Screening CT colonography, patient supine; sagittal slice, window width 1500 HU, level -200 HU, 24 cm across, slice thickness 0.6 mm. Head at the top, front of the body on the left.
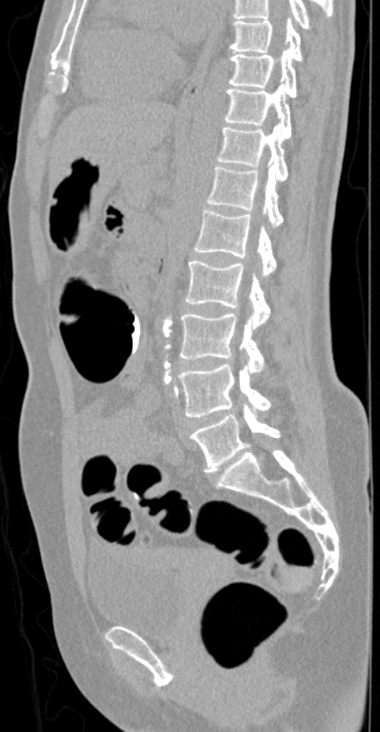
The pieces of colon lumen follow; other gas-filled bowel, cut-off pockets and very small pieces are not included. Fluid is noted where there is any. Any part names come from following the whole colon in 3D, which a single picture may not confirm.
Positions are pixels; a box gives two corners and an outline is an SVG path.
The plane lies 1 cm left of the midline. Colon lumen: 8 pieces.
1. Transverse colon: x1=60 y1=280 x2=139 y2=382; 3.9 cm wide; under 5% fluid, tagged (1130 HU), up to 5 mm deep, fluid at x1=132 y1=315 x2=139 y2=347.
2. Sigmoid colon: x1=82 y1=457 x2=115 y2=494; 1.9 cm wide.
3. Sigmoid colon: outline M110 498L119 502L118 506L126 508L129 512V519L121 534V536L124 537L133 532V536L128 543H120L117 540L106 539L99 533L98 526L102 514L99 513L98 510L92 512L91 508L94 504Z; 1.6 cm wide.
4. Sigmoid colon: outline M137 465L151 466L156 468L160 477L159 480L155 481L143 491L141 495L142 497L135 490L130 489L128 485L129 472L134 466Z; 1.5 cm wide.
5. Sigmoid colon: outline M169 491H176L179 494V498L186 502L189 522L186 528L181 531L170 530L161 525V521L168 512L166 508L163 507L151 515V508L149 505L146 504L145 506H142L140 503L142 499H160Z; 1.4 cm wide.
6. Sigmoid colon: outline M210 502L232 505L262 523L267 542L255 559L259 562L257 566H253L254 561L239 562L236 557L241 552L240 549L223 551L197 534L196 526L201 508Z; 2.7 cm wide.
7. Rectum: x1=202 y1=584 x2=285 y2=667; 4.0 cm wide.
8. Upper rectum or lowest sigmoid colon: x1=278 y1=529 x2=312 y2=565; 1.7 cm wide.